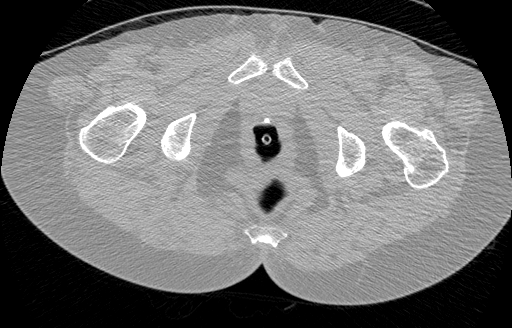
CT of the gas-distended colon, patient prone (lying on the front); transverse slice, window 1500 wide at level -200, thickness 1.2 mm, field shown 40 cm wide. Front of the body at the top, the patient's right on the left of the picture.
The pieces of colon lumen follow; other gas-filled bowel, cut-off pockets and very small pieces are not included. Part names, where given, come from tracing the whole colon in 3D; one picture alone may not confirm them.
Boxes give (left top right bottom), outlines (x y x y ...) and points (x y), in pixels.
The slice lies about 15 cm below the iliac crests. 2 separate pieces of colon lumen.
1. Rectum, near the midline: outline (256 127 263 127 264 129 265 127 273 127 275 129 277 137 276 142 279 145 277 153 272 156 264 157 262 156 262 154 258 152 257 147 259 144 257 143 256 134 254 132 254 128); 1.5 cm wide; no fluid.
2. Rectum, near the midline: outline (272 185 275 187 277 186 276 187 281 191 281 195 273 204 270 204 270 208 267 209 267 207 263 206 262 201 266 196 266 190 269 190 269 187 271 187); 1.0 cm wide; filled with gas.